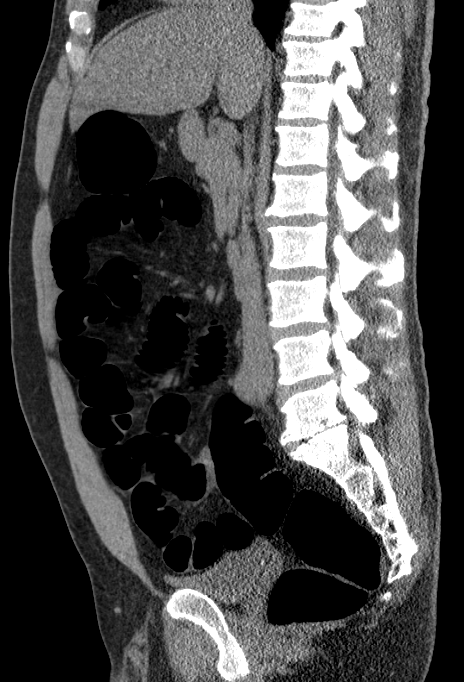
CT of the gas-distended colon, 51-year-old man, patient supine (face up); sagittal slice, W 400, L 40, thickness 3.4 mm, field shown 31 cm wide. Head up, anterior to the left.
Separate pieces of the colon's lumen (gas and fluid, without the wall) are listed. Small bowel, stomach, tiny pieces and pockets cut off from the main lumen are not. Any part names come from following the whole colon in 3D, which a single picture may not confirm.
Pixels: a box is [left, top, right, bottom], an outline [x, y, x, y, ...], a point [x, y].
The plane lies in the midline. 6 separate pieces of colon lumen.
1. Transverse colon near the right colic (hepatic) flexure: [79, 113, 154, 191]; 3.8 cm wide; gas only.
2. Cecum: [129, 437, 155, 458]; 1.3 cm wide; gas-filled, no fluid.
3. Cecum: outline [166, 450, 174, 455, 182, 456, 185, 468, 188, 471, 192, 471, 200, 465, 203, 480, 208, 481, 210, 491, 207, 493, 202, 492, 198, 497, 192, 499, 186, 497, 176, 487, 160, 481, 158, 475, 165, 461, 164, 457, 160, 457, 167, 452]; 1.8 cm wide; almost all gas.
4. Sigmoid colon: outline [226, 399, 246, 409, 247, 414, 239, 423, 257, 424, 263, 436, 260, 445, 272, 459, 271, 466, 261, 471, 254, 485, 276, 473, 289, 484, 290, 497, 271, 532, 259, 530, 220, 485, 211, 443, 217, 409]; 3.3 cm wide; gas-filled, no fluid.
5. Rectum: [269, 571, 364, 620]; 3.2 cm wide; filled with gas.
6. Rectum near the sigmoid colon: outline [305, 492, 336, 507, 376, 546, 375, 586, 366, 587, 338, 570, 308, 562, 287, 538, 284, 532, 289, 514, 297, 496]; 3.8 cm wide; gas-filled, no fluid.